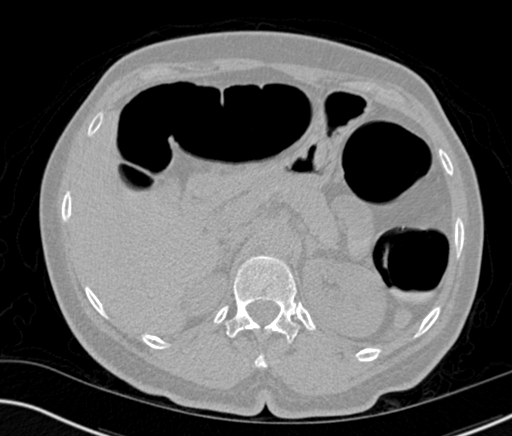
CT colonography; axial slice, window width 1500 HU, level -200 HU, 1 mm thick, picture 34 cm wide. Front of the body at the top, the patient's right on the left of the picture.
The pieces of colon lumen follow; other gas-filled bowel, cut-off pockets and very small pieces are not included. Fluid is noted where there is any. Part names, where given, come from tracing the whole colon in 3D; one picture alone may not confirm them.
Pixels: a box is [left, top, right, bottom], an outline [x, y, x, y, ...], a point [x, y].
The fluid lies against the posterior wall of the bowel, so the patient is supine.
The slice lies about 15 cm above the iliac crests. Colon lumen: 4 pieces.
1. Transverse colon running into the hepatic flexure, on the patient's right: [118, 82, 310, 171]; 4.6 cm wide.
2. Ascending colon near the hepatic flexure, on the patient's right: outline [122, 165, 131, 167, 147, 176, 151, 180, 149, 185, 142, 186, 132, 183, 126, 177, 121, 166]; 0.9 cm wide.
3. Transverse colon, on the patient's left: [342, 122, 430, 202]; 5.0 cm wide.
4. Descending colon near the left colic (splenic) flexure, on the patient's left: [373, 230, 448, 300]; 4.2 cm wide; 10% of it is fluid, near 140 HU, up to 10 mm deep, fluid at [390, 286, 432, 300].